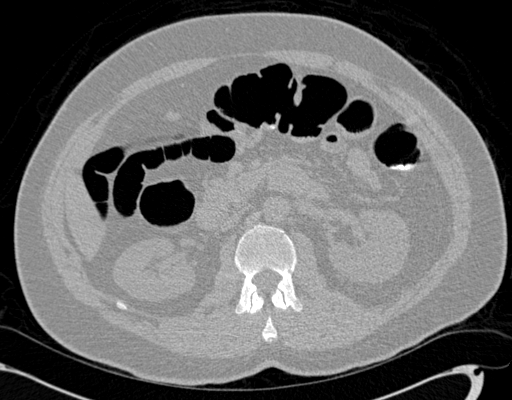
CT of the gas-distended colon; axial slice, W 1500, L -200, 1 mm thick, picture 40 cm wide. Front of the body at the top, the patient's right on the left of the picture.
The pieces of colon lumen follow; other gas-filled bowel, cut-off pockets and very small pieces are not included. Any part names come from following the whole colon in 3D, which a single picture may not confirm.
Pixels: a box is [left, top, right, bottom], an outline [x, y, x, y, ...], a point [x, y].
The fluid lies against the back wall of the bowel, so the patient is supine (lying on the back).
Height: about 10 cm above the iliac crests. 3 separate pieces of colon lumen.
Colon, on the patient's right, at [140, 180, 193, 225]: 3.2 cm wide, filled with gas. Colon, across the midline, at outline [277, 64, 286, 65, 291, 72, 287, 88, 292, 87, 294, 79, 296, 83, 292, 96, 296, 107, 302, 101, 307, 86, 303, 79, 308, 75, 332, 79, 344, 88, 344, 103, 316, 125, 320, 128, 316, 135, 292, 134, 291, 122, 285, 132, 280, 131, 282, 115, 278, 111, 274, 113, 274, 122, 264, 120, 256, 127, 226, 114, 215, 104, 215, 94, 221, 87, 226, 86, 230, 95, 238, 77, 255, 74, 261, 78, 262, 69]: 3.6 cm wide, no fluid. Colon, on the patient's left, at [375, 124, 418, 169]: 2.8 cm wide, about 10% fluid, tagged (570 HU), up to 6 mm deep, fluid at [389, 162, 414, 169].